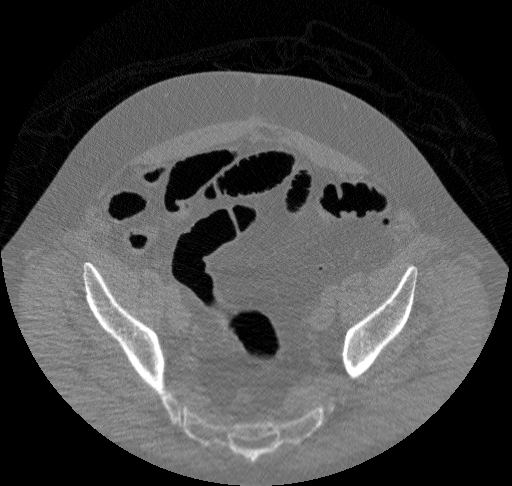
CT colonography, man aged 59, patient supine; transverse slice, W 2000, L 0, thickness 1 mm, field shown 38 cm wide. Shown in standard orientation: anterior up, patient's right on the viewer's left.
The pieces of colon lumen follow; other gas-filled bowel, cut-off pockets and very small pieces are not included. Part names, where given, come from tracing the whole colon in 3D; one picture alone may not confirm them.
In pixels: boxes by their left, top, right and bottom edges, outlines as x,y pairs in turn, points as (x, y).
The slice lies about 10 cm below the top of the iliac crests. Colon lumen: 4 pieces.
| Part | Side | Place | Width | Content |
| --- | --- | --- | --- | --- |
| colon | on the patient's right | outline (223,209,231,221,235,235,201,257,204,263,203,272,211,280,212,300,209,303,177,279,172,265,181,236,190,233,201,219) | 2.3 cm | gas only |
| colon | near the midline | (l=232, t=312, r=277, b=354) | 2.4 cm | no fluid |
| colon | near the midline | outline (238,205,243,208,248,208,251,211,252,210,255,215,253,217,254,218,242,230,239,227,236,215,233,210,233,208) | 1.2 cm | filled with gas |
| colon | on the patient's left | outline (343,183,351,184,354,187,361,183,371,192,373,188,383,197,384,206,379,210,374,208,367,209,360,216,357,215,358,213,354,209,349,211,341,209,338,211,339,215,337,216,335,213,327,210,320,201,324,197,324,190,328,185,334,186,339,201,344,194,341,185) | 1.9 cm | filled with gas |